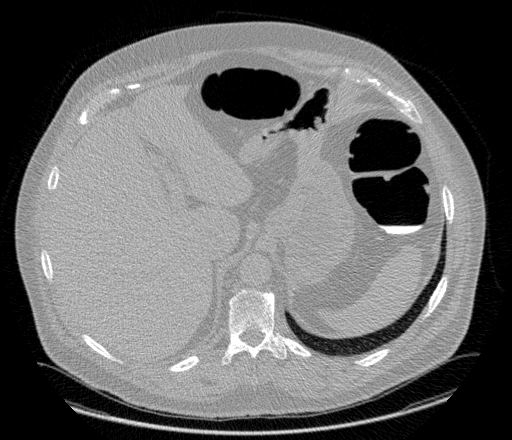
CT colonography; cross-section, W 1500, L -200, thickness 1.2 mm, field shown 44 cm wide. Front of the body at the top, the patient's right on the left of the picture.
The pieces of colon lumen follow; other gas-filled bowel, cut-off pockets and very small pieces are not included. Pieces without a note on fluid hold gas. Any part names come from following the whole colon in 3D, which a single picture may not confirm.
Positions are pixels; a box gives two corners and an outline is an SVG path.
The fluid lies against the back wall of the bowel, so the patient is supine (face up).
Level: about 17 cm above the top of the iliac crests. 3 separate pieces of colon lumen.
1. Colon, across the midline: x1=202 y1=68 x2=299 y2=118; 4.2 cm wide.
2. Colon, on the patient's left: x1=349 y1=119 x2=420 y2=171; 4.2 cm wide.
3. Colon, on the patient's left: x1=352 y1=167 x2=428 y2=234; 4.7 cm wide; fluid fills about 10%, tagged bright, near 780 HU, up to 10 mm deep, fluid at x1=381 y1=223 x2=421 y2=234.